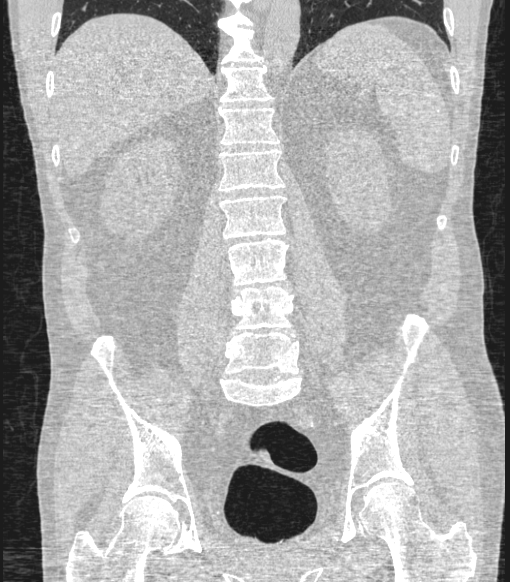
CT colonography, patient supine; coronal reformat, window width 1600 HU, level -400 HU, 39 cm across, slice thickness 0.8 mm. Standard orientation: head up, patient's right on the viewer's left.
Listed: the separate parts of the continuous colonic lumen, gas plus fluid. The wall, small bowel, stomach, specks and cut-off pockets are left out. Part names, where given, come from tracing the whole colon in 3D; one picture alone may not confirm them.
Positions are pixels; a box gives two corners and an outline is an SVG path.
The open lumen of the colon shows in 2 places.
Rectum, near the midline, at x1=224 y1=465 x2=316 y2=542: 5.2 cm wide, gas only. Upper rectum or lowest sigmoid colon, near the midline, at outline M275 422L286 424L308 439L316 454L314 465L303 471L291 470L276 464L266 448H251V438L254 433L260 427Z: 2.9 cm wide, gas-filled, no fluid.